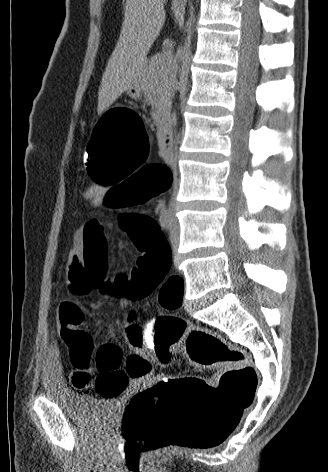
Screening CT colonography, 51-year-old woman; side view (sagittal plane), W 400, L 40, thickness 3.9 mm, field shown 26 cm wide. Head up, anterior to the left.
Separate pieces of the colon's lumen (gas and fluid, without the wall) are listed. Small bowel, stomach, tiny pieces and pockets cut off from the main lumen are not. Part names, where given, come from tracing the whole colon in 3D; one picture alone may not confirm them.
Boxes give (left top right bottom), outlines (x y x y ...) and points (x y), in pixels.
The fluid lies against the front wall of the bowel, so the patient is prone.
The plane lies in the midline. Colon lumen: 5 pieces.
Transverse colon at (84 109 147 182): 4.4 cm wide, under 5% fluid, tagged bright, near 450 HU, up to 6 mm deep, fluid at (84 154 91 160). Rectum at outline (160 383 161 385 159 389 153 395 149 395 151 396 151 404 138 436 131 442 134 443 131 448 132 458 130 460 130 467 127 461 127 455 129 454 127 451 129 445 127 444 131 442 126 438 123 427 128 407 135 396): 1.6 cm wide, no fluid. Rectum near the sigmoid colon at outline (248 368 256 382 252 398 241 407 238 420 222 440 207 446 170 442 144 448 155 406 163 399 160 397 167 380 195 379 218 391 224 375): 4.9 cm wide, filled with gas. Sigmoid colon at outline (161 317 175 318 182 321 184 324 180 335 167 346 165 350 165 359 156 349 149 347 145 337 148 332 147 325 149 320): 2.2 cm wide, fluid fills about 25%, tagged (400 HU), up to 10 mm deep, fluid at (145 318 157 349). Sigmoid colon near the rectum at outline (194 333 201 333 215 339 226 347 227 354 236 352 241 355 236 358 227 358 222 356 207 363 199 361 192 357 188 351 187 342): 2.1 cm wide, no fluid.